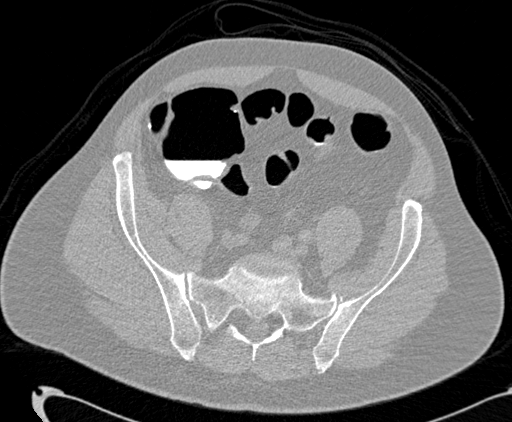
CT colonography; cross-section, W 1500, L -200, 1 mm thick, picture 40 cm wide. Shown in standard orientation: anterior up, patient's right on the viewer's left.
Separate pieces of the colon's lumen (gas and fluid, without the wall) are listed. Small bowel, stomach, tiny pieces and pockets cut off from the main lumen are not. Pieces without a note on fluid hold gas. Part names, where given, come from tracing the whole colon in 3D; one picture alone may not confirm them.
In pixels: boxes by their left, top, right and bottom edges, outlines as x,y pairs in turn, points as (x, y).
Patient supine: fluid settles along the posterior wall.
Level: about 5 cm below the top of the iliac crests. Colon lumen: 6 pieces.
Ascending colon, on the patient's right, at (l=150, t=103, r=166, b=131): 1.1 cm wide. Cecum near the ascending colon, on the patient's right, at (l=163, t=88, r=243, b=185): 5.2 cm wide, fluid fills about 20%, tagged bright, near 970 HU, up to 22 mm deep, fluid at (l=165, t=158, r=223, b=185). Sigmoid colon, near the midline, at (l=266, t=156, r=289, b=184): 1.7 cm wide. Sigmoid colon, near the midline, at (l=286, t=150, r=298, b=169): 0.7 cm wide. Sigmoid colon, on the patient's left, at (l=307, t=119, r=333, b=141): 1.4 cm wide, gas-filled; some tagged residue lies along the wall. Sigmoid colon, on the patient's left, at (l=351, t=113, r=389, b=150): 2.5 cm wide.
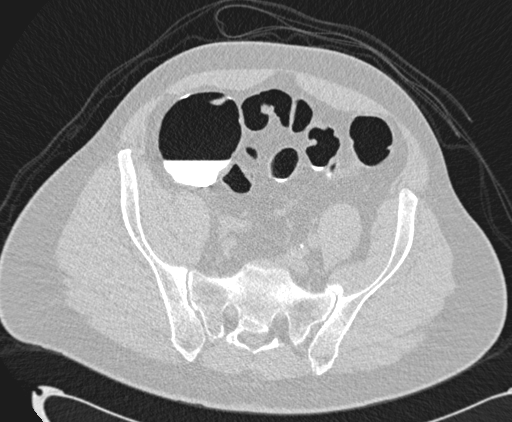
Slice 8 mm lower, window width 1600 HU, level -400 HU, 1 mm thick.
The open lumen of the colon shows in 4 places.
Cecum, on the patient's right, at (l=159, t=93, r=240, b=186): 5.8 cm wide, 25% of it is fluid, contrast-tagged, about 1010 HU, up to 23 mm deep, fluid at (l=163, t=158, r=228, b=186). Sigmoid colon, near the midline, at (l=273, t=148, r=297, b=177): 1.6 cm wide, gas-filled; some tagged residue lies along the wall. Sigmoid colon, on the patient's left, at outline (314,128,323,131,329,128,333,131,332,135,338,140,338,146,335,153,328,159,322,170,315,170,313,168,313,163,306,151,307,148,315,146,318,143,314,137,309,137,310,131): 1.6 cm wide, fluid fills about 5%, tagged bright, near 770 HU, up to 5 mm deep, fluid at (l=313, t=165, r=323, b=170). Sigmoid colon, on the patient's left, at (l=350, t=117, r=391, b=164): 2.8 cm wide.
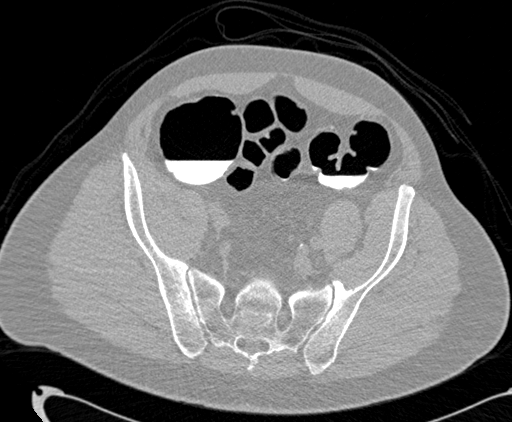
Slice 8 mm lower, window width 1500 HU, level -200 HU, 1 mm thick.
The open lumen of the colon shows in 3 places.
Cecum, on the patient's right, at (l=160, t=97, r=240, b=183): 5.9 cm wide, about 20% fluid, tagged bright, near 1000 HU, up to 20 mm deep, fluid at (l=166, t=158, r=231, b=183). Sigmoid colon, near the midline, at (l=274, t=149, r=299, b=177): 1.5 cm wide. Sigmoid colon, on the patient's left, at outline (362,121,376,123,386,132,389,143,386,158,377,166,366,165,366,176,355,186,336,189,323,185,319,172,313,168,315,166,309,150,311,142,321,133,337,136,337,149,328,154,326,159,336,159,334,169,339,171,346,154,352,157,357,155,351,147,350,137,357,134,354,128): 2.7 cm wide, fluid fills about 20%, contrast-tagged, about 870 HU, fluid at (l=313, t=166, r=366, b=189).